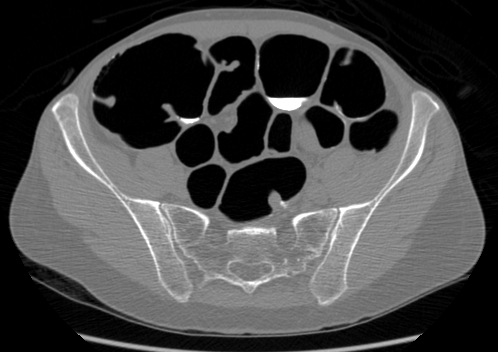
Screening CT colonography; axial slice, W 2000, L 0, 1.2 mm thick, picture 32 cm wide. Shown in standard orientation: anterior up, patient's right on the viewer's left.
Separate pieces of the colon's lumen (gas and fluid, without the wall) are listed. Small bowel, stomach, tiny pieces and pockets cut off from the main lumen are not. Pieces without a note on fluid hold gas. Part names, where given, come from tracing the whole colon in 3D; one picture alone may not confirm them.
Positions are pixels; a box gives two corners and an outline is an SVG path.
Position: supine (face up), as the fluid layers on the back side.
Height: about 6 cm below the iliac crests. Colon lumen: 6 pieces.
| Part | Side | Place | Width | Content |
| --- | --- | --- | --- | --- |
| cecum | on the patient's right | x1=94 y1=34 x2=213 y2=147 | 4.4 cm | a little fluid, contrast-tagged, about 1140 HU, up to 5 mm deep, fluid at x1=179 y1=116 x2=198 y2=122 |
| sigmoid colon | near the midline | outline M288 157L299 160L305 171L303 183L293 195L283 199L272 188L266 197L269 212L245 220H235L219 208L235 172L265 159Z | 2.8 cm | gas |
| transverse colon | on the patient's left | x1=259 y1=35 x2=328 y2=110 | 4.1 cm | about 10% fluid, contrast-tagged, about 2730 HU, up to 10 mm deep, fluid at x1=269 y1=96 x2=306 y2=110 |
| sigmoid colon | on the patient's left | outline M316 106L336 116L343 125L341 139L334 145L327 147L321 145L313 124L306 116L307 111Z | 1.8 cm | gas |
| transverse colon | on the patient's left | x1=320 y1=48 x2=384 y2=116 | 3.2 cm | gas |
| junction of the sigmoid and descending colon | on the patient's left | x1=350 y1=110 x2=396 y2=150 | 1.9 cm | gas |